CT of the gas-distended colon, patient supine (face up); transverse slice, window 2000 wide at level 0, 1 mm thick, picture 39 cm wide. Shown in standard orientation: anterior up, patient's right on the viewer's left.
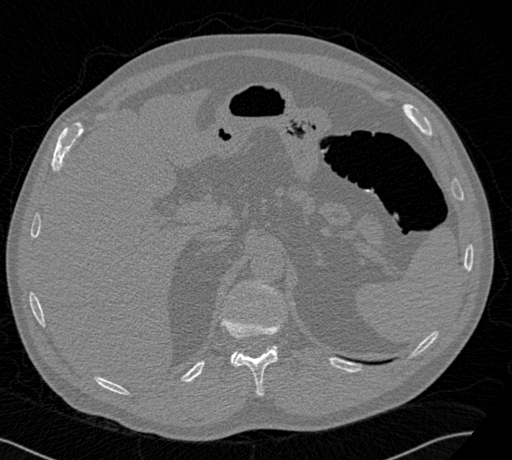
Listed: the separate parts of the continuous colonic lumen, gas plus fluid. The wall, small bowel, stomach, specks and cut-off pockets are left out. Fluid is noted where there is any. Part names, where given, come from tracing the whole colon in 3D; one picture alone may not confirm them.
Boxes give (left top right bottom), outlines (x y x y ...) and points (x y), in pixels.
Height: about 15 cm above the top of the iliac crests. Colon lumen: one piece.
Left colic (splenic) flexure running into the transverse colon, on the patient's left, at outline (355 131 369 132 372 137 376 133 390 134 420 157 442 193 447 211 441 222 430 229 410 229 404 233 398 224 399 214 389 212 372 186 361 187 347 174 343 177 332 169 324 159 330 145 321 148 320 143 328 137 349 137): 4.3 cm wide.
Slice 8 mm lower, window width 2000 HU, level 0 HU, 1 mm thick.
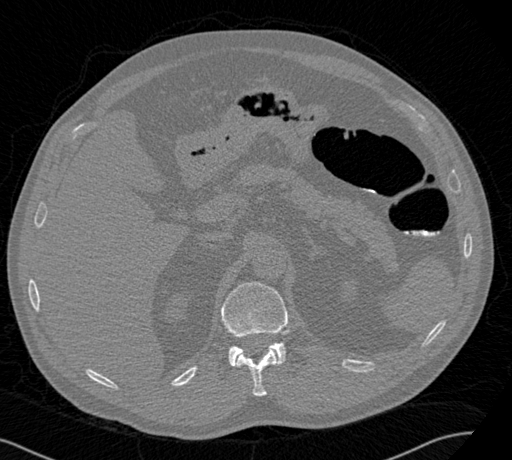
Colon lumen: 2 pieces.
Left colic (splenic) flexure running into the transverse colon, on the patient's left, at outline (331 127 343 129 345 140 349 139 350 131 355 137 357 130 396 140 419 160 424 171 421 179 392 195 385 195 338 177 315 156 312 147 316 134): 4.1 cm wide, gas, with bright residue at its wall. Left colic (splenic) flexure, on the patient's left, at (389 189 447 236): 3.4 cm wide, 10% of it is fluid, tagged bright, near 480 HU, up to 6 mm deep, fluid at (403 229 439 236).
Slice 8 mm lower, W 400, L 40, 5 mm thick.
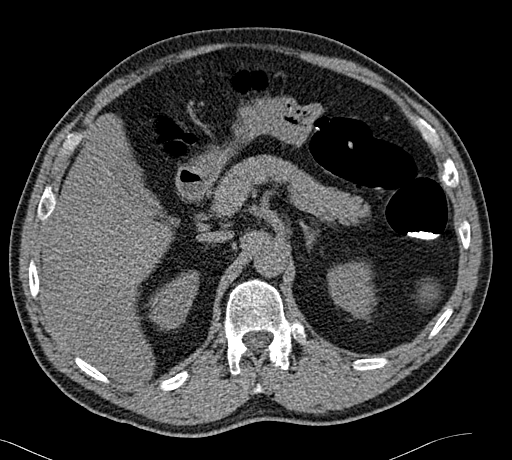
Colon lumen: 2 pieces.
Left colic (splenic) flexure running into the transverse colon, on the patient's left, at outline (338 119 355 121 365 128 359 136 345 138 350 152 353 153 355 147 364 141 384 143 409 158 410 176 392 186 371 185 335 173 321 164 311 151 311 142 317 132 325 131): 3.3 cm wide. Descending colon near the left colic (splenic) flexure, on the patient's left, at (387 179 446 238): 4.1 cm wide, about 10% fluid, contrast-tagged, about 930 HU, up to 7 mm deep, fluid at (407 230 438 238).